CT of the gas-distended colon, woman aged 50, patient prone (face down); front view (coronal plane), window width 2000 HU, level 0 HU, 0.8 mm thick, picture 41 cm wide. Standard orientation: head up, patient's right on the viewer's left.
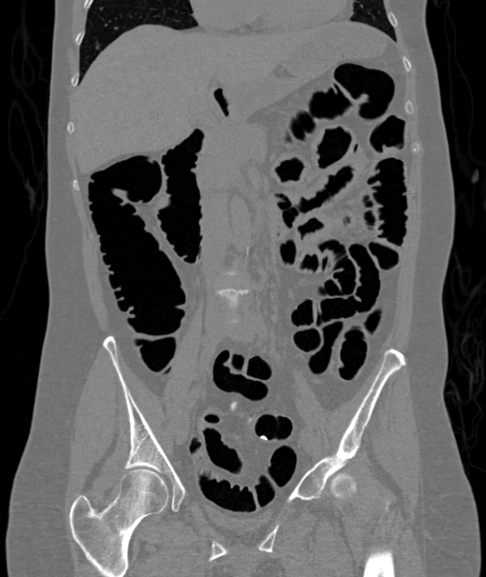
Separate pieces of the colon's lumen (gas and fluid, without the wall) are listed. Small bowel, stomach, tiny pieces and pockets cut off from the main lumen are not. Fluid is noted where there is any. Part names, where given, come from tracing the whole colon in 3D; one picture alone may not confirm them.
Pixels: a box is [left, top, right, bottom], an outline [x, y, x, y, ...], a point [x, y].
Colon lumen: 7 pieces.
Colon, on the patient's right, at outline [135, 156, 145, 156, 149, 163, 158, 165, 157, 191, 144, 202, 131, 200, 126, 189, 110, 189, 121, 200, 120, 206, 133, 207, 131, 214, 142, 220, 143, 229, 156, 241, 178, 277, 184, 302, 174, 307, 181, 309, 183, 315, 179, 326, 168, 333, 137, 331, 128, 321, 136, 316, 130, 312, 134, 307, 119, 307, 118, 302, 125, 297, 117, 298, 115, 291, 122, 288, 111, 285, 110, 274, 115, 272, 104, 261, 106, 252, 101, 250, 101, 235, 90, 208, 93, 202, 89, 199, 89, 183, 95, 181, 92, 174]: 4.7 cm wide. Colon, on the patient's right, at [137, 338, 174, 370]: 2.2 cm wide. Colon, on the patient's left, at [256, 415, 291, 439]: 1.7 cm wide. Colon, on the patient's left, at outline [304, 113, 307, 113, 310, 116, 314, 125, 313, 128, 309, 131, 304, 129, 303, 137, 299, 138, 294, 134, 292, 124, 300, 114]: 1.3 cm wide. Colon, on the patient's left, at outline [335, 85, 348, 100, 349, 105, 340, 114, 337, 113, 332, 117, 318, 117, 312, 115, 310, 105, 314, 94, 317, 92, 326, 93, 330, 89, 333, 90, 335, 94, 337, 94, 338, 90]: 2.1 cm wide. Colon, on the patient's left, at outline [345, 64, 360, 66, 368, 70, 380, 70, 390, 77, 393, 83, 393, 92, 382, 113, 375, 117, 365, 117, 360, 114, 361, 106, 370, 101, 370, 96, 366, 92, 361, 92, 355, 98, 353, 97, 335, 78, 335, 70]: 2.3 cm wide. Colon, on the patient's left, at [339, 329, 366, 379]: 2.1 cm wide.